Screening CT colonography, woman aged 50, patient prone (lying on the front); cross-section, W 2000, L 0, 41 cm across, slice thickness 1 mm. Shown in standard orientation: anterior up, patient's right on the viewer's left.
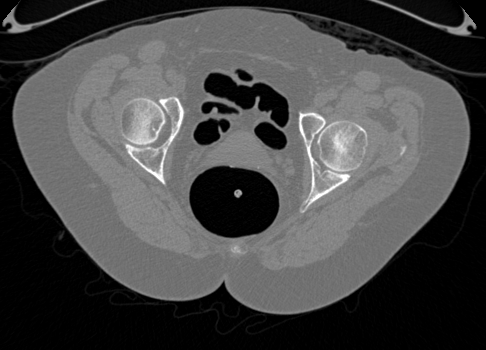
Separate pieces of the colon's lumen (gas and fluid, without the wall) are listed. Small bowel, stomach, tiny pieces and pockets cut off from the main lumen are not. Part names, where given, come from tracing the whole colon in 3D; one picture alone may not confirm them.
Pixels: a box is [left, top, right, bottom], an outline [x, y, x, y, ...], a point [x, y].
The slice lies about 14 cm below the iliac crests. Colon lumen: one piece.
1. Colon, near the midline: [190, 167, 278, 236]; 5.7 cm wide; gas only.